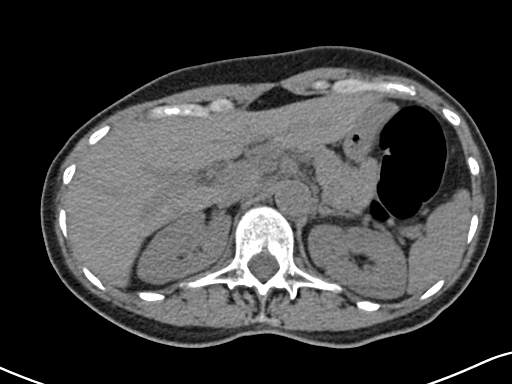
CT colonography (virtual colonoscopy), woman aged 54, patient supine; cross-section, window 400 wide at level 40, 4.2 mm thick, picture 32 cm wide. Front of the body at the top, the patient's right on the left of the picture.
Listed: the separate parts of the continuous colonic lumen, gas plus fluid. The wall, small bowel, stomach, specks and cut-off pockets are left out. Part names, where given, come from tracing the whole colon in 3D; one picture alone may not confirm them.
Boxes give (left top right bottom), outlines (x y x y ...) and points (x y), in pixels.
The slice lies about 13 cm above the top of the iliac crests. One piece of colon lumen.
| Part | Side | Place | Width | Content |
| --- | --- | --- | --- | --- |
| loop of colon | on the patient's left | (379 108 444 215) | 3.2 cm | no fluid |